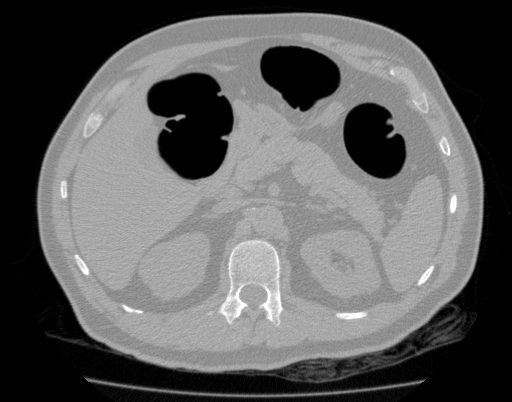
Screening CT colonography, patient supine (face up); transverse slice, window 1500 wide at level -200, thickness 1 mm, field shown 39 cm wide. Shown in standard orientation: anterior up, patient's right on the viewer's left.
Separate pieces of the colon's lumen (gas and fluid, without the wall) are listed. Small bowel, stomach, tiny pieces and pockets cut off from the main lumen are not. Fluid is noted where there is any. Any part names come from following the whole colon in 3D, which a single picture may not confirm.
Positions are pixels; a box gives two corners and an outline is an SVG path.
Height: about 12 cm above the iliac crests. The open lumen of the colon shows in 3 places.
| Part | Side | Place | Width |
| --- | --- | --- | --- |
| right colic (hepatic) flexure | on the patient's right | x1=148 y1=74 x2=232 y2=178 | 4.2 cm |
| transverse colon | on the patient's left | x1=261 y1=46 x2=339 y2=110 | 4.1 cm |
| left colic (splenic) flexure | on the patient's left | x1=344 y1=104 x2=404 y2=177 | 3.2 cm |